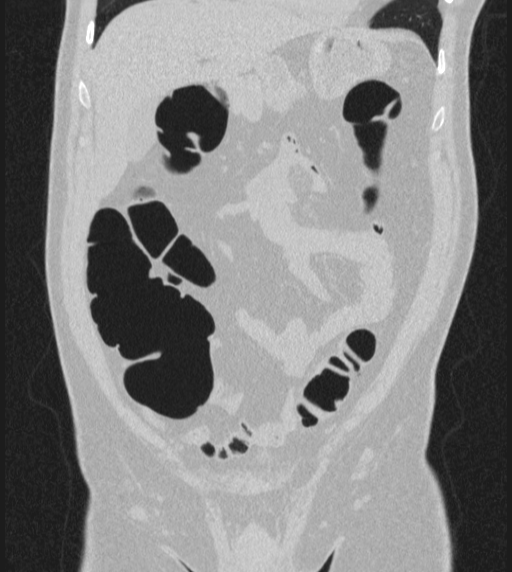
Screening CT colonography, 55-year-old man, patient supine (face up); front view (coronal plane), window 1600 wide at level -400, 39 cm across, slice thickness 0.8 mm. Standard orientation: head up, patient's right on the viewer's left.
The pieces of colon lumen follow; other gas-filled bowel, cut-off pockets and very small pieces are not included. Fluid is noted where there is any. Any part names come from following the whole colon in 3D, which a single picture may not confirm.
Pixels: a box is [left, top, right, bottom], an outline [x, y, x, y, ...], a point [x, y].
11 separate pieces of colon lumen.
| Part | Side | Place | Width |
| --- | --- | --- | --- |
| stretch from the ascending colon to the cecum | on the patient's right | outline [105, 209, 116, 211, 125, 220, 131, 241, 150, 264, 147, 277, 158, 278, 163, 286, 176, 289, 181, 299, 189, 296, 212, 319, 213, 331, 206, 337, 211, 389, 204, 402, 186, 416, 160, 413, 135, 399, 125, 386, 125, 373, 132, 365, 156, 360, 162, 352, 157, 350, 136, 358, 123, 356, 118, 342, 105, 342, 92, 316, 91, 304, 98, 294, 88, 286, 88, 253, 96, 243, 88, 238, 95, 215] | 5.5 cm |
| transverse colon | on the patient's right | outline [154, 201, 164, 205, 177, 230, 156, 256, 151, 255, 138, 237, 129, 213, 129, 209, 135, 205] | 3.0 cm |
| hepatic flexure running into the ascending colon | on the patient's right | outline [191, 86, 202, 87, 225, 108, 226, 123, 221, 139, 209, 150, 202, 149, 197, 132, 186, 131, 185, 136, 193, 146, 183, 148, 197, 154, 199, 159, 188, 170, 178, 171, 170, 165, 170, 150, 160, 141, 158, 132, 163, 133, 164, 130, 156, 122, 156, 113, 167, 97, 172, 98, 175, 90] | 3.3 cm |
| transverse colon | on the patient's right | outline [181, 235, 189, 240, 192, 247, 200, 251, 212, 268, 214, 275, 213, 280, 209, 284, 197, 284, 175, 271, 163, 261, 165, 255] | 2.3 cm |
| sigmoid colon | on the patient's left | [298, 406, 316, 426] | 0.7 cm |
| sigmoid colon | on the patient's left | outline [324, 370, 329, 370, 339, 376, 348, 378, 347, 390, 342, 397, 336, 397, 333, 400, 334, 409, 332, 410, 322, 408, 312, 402, 304, 394, 309, 382, 316, 376, 319, 376] | 2.2 cm |
| sigmoid colon | on the patient's left | [330, 358, 347, 370] | 0.5 cm |
| splenic flexure running into the transverse colon | on the patient's left | outline [372, 81, 383, 83, 398, 94, 383, 107, 381, 113, 374, 114, 368, 121, 379, 122, 385, 126, 378, 148, 377, 166, 373, 167, 366, 162, 367, 155, 355, 132, 354, 126, 359, 123, 347, 120, 343, 112, 349, 92, 362, 83] | 2.6 cm |
| sigmoid colon | on the patient's left | [347, 330, 374, 360] | 1.8 cm |
| transverse colon | on the patient's left | [365, 190, 374, 203] | 0.7 cm |
| splenic flexure | on the patient's left | [390, 102, 400, 117] | 0.5 cm |